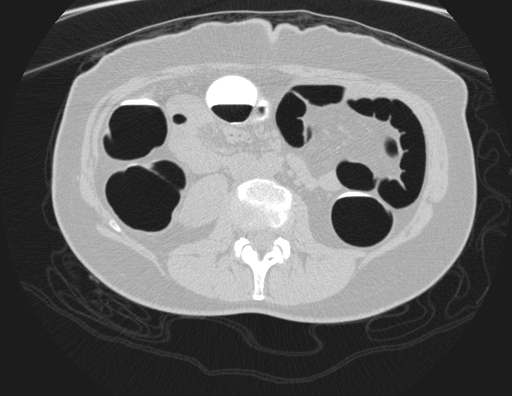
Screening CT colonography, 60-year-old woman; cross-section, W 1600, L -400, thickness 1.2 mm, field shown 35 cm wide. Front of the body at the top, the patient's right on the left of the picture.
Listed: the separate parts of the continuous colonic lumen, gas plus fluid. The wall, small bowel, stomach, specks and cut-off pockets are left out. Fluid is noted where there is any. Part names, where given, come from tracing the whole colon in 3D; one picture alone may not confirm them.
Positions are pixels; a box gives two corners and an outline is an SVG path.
Position: prone (face down), as the fluid layers on the front side.
Level: about 7 cm above the top of the iliac crests. 4 separate pieces of colon lumen.
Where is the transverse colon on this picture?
On the patient's right, x1=104 y1=99 x2=166 y2=159, 3.6 cm wide, about 5% fluid, tagged (790 HU), up to 6 mm deep, fluid at x1=121 y1=99 x2=157 y2=107; near the midline, x1=210 y1=76 x2=254 y2=121, 3.0 cm wide, fluid fills about 70%, tagged (1170 HU), up to 22 mm deep, fluid at x1=210 y1=76 x2=254 y2=107.
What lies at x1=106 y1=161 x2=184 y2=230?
Ascending colon, 3.9 cm wide.
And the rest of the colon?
Descending colon, on the patient's left, x1=332 y1=192 x2=391 y2=246, 3.4 cm wide, fluid fills about 5%, tagged (960 HU), up to 5 mm deep, fluid at x1=340 y1=192 x2=366 y2=198.